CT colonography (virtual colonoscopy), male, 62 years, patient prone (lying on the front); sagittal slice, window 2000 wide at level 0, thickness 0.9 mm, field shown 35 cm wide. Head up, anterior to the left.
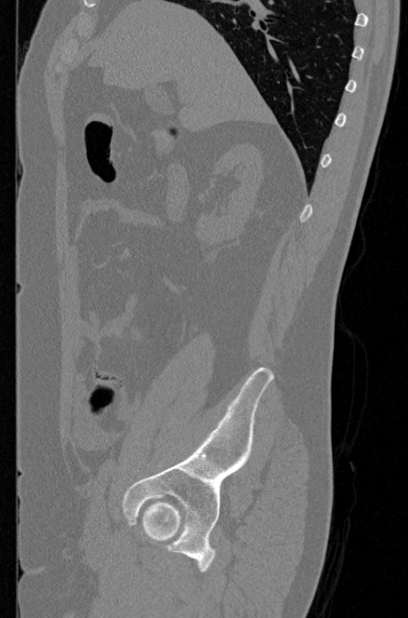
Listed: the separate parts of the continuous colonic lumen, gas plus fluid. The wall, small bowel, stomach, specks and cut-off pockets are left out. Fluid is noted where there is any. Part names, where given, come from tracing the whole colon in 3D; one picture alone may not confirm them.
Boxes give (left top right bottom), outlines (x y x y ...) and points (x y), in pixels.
The plane lies 6 cm right of the midline. The open lumen of the colon shows in 2 places.
| Part | Place | Width |
| --- | --- | --- |
| colonic loop | (85 122 114 181) | 2.2 cm |
| colonic loop | (91 388 112 410) | 1.5 cm |